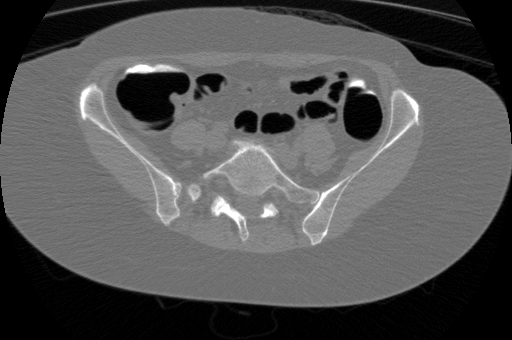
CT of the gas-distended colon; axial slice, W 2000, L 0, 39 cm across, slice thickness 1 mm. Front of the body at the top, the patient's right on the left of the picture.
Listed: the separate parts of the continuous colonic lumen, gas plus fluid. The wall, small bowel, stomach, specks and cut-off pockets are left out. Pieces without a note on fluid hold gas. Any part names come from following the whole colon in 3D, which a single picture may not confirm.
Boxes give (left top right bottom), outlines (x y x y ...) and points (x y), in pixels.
Position: prone (face down), as the fluid layers on the front side.
Height: about 3 cm below the iliac crests. The open lumen of the colon shows in 2 places.
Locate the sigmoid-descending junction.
On the patient's left, (344 79 381 138), 2.9 cm wide, fluid fills about 10%, tagged bright, near 750 HU, fluid at (349 79 374 96).
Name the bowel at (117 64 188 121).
Cecum, 3.6 cm wide, fluid fills about 15%, tagged (810 HU), up to 9 mm deep, fluid at (126 64 182 75).